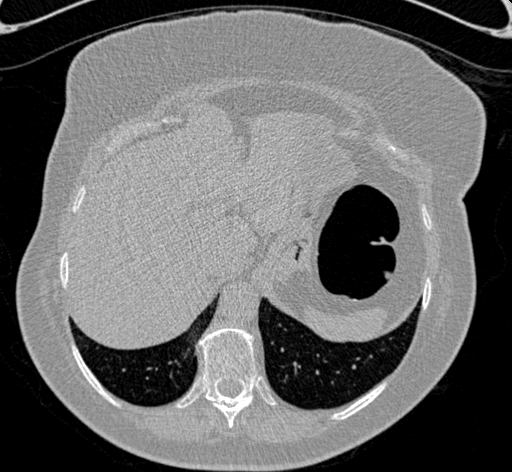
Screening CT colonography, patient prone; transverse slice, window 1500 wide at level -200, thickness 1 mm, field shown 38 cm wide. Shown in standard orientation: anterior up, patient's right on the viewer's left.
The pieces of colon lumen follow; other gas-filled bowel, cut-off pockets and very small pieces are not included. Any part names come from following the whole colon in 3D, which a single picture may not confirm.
Pixels: a box is [left, top, right, bottom], an outline [x, y, x, y, ...], a point [x, y].
The slice lies about 16 cm above the iliac crests. The open lumen of the colon shows in one place.
Colonic loop, on the patient's left, at [318, 185, 398, 298]: 4.4 cm wide, gas-filled, no fluid.